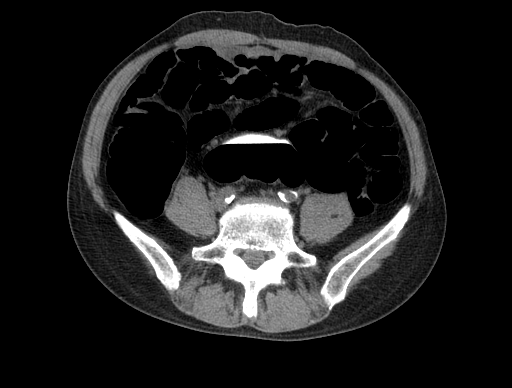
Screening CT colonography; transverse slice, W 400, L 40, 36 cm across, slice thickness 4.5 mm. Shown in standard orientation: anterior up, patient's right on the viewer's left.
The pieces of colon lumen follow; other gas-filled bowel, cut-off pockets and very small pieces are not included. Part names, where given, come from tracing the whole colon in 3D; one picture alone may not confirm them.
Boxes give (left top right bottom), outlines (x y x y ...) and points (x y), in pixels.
Patient prone (lying on the front): fluid settles along the front wall.
Level: about 1 cm below the top of the iliac crests. 2 separate pieces of colon lumen.
1. Loop of colon, on the patient's right: (108 109 184 216); 3.8 cm wide; gas-filled, no fluid.
2. Loop of colon, across the midline: (205 135 302 184); 3.0 cm wide; 15% of it is fluid, contrast-tagged, about 320 HU, up to 8 mm deep, fluid at (224 135 287 145).